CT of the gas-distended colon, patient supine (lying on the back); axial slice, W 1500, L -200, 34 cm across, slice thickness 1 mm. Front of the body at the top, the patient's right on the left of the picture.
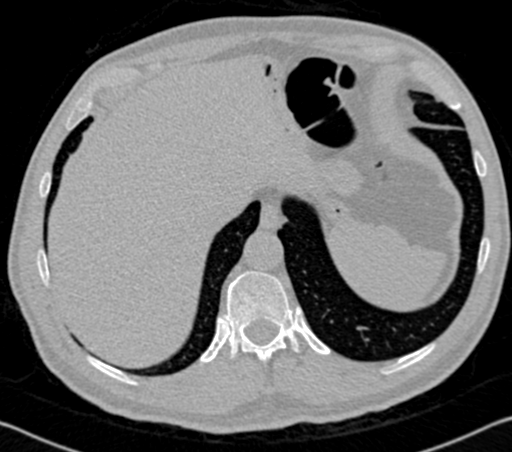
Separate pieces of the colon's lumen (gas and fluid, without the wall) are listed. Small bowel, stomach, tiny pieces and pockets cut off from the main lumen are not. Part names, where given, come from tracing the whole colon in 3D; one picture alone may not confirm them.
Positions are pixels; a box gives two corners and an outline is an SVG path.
Level: about 17 cm above the iliac crests. Colon lumen: 2 pieces.
| Part | Side | Place | Width | Content |
| --- | --- | --- | --- | --- |
| transverse colon near the left colic (splenic) flexure | on the patient's left | outline M310 58L326 59L336 65L333 81L328 75L322 84L330 89L328 97H337L335 110L345 112L353 130L349 141L339 146L322 143L308 134L309 130L325 120L323 117L302 127L288 105V77L302 61Z | 2.6 cm | filled with gas |
| transverse colon | on the patient's left | x1=340 y1=66 x2=353 y2=87 | 0.9 cm | gas only |